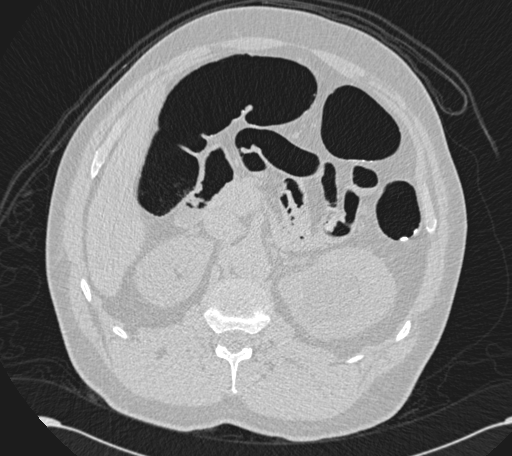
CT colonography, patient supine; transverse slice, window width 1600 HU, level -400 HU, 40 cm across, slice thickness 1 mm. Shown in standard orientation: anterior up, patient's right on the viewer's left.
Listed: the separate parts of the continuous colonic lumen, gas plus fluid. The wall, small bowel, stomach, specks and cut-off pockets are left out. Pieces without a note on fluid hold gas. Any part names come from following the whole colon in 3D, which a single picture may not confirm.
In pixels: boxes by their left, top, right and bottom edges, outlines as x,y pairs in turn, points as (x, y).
The slice lies about 10 cm above the top of the iliac crests. The open lumen of the colon shows in 3 places.
1. Colon, across the midline: outline (245,54,280,58,305,67,316,84,313,100,295,118,267,125,247,121,246,115,253,109,249,103,220,130,201,132,205,145,199,151,179,143,197,161,195,183,192,189,183,189,181,198,163,214,147,210,138,198,139,185,168,95,195,70); 4.9 cm wide.
2. Colon, on the patient's left: (l=321, t=86, r=399, b=159); 5.0 cm wide.
3. Colon, on the patient's left: (l=377, t=181, r=419, b=239); 3.2 cm wide; gas-filled; some tagged residue lies along the wall.